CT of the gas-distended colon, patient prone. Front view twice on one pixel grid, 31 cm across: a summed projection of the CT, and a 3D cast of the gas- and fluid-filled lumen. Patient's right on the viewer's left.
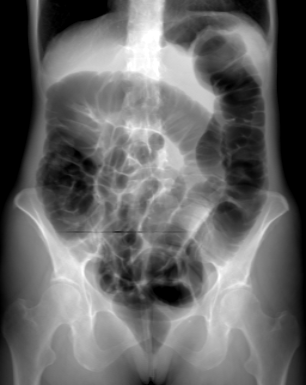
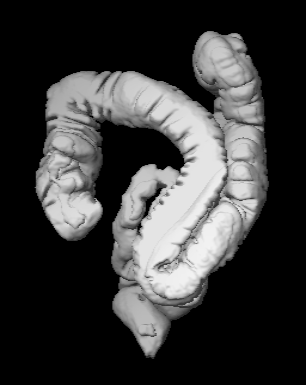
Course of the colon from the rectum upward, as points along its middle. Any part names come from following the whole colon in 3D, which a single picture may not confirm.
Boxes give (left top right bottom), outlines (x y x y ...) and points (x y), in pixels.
Rectum: (155 348) -> (146 324) -> (142 299) -> (161 299).
Upper rectum or lowest sigmoid colon: (161 299) -> (174 291) -> (137 290).
Sigmoid colon: (137 290) -> (150 269) -> (172 266) -> (140 269) -> (123 252) -> (125 222) -> (141 190) -> (174 184) -> (157 218) -> (167 236) -> (192 260) -> (198 290) -> (164 288) -> (171 252) -> (184 226).
Sigmoid-descending junction: (184 226) -> (206 196) -> (232 195) -> (248 183).
Descending colon: (248 183) -> (237 164) -> (207 154) -> (231 126) -> (237 90) -> (216 66).
Splenic flexure: (216 66) -> (218 50) -> (235 78).
Transverse colon: (235 78) -> (247 110) -> (244 142) -> (246 169) -> (244 208) -> (224 231) -> (198 260) -> (170 285) -> (150 258) -> (165 222) -> (190 190) -> (207 156) -> (188 124) -> (156 104) -> (124 99) -> (115 99).
Hepatic flexure: (115 99) -> (81 90) -> (68 104).
Ascending colon: (68 104) -> (79 140) -> (78 149).
Upper cecum or lowest ascending colon: (78 149) -> (60 178).
Cecum: (60 178) -> (74 207).
The colon measures 188 cm along its middle. It holds 1,760 mL of gas and 80 mL of fluid. Most fluid lies in the transverse colon (50 mL). The lumen is widest in the transverse colon (3.9 cm). Above the top of the iliac crests, the splenic flexure rises 14 cm and the hepatic flexure 9 cm. The transverse colon reaches down to 10 cm below the top of the iliac crests.